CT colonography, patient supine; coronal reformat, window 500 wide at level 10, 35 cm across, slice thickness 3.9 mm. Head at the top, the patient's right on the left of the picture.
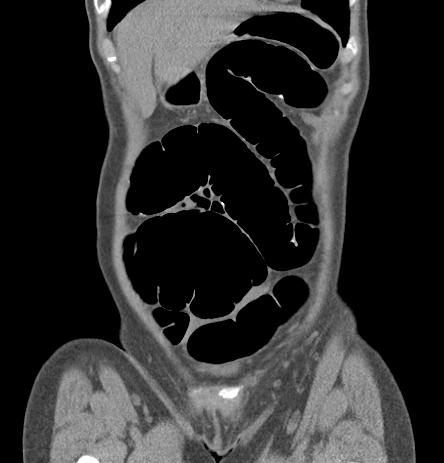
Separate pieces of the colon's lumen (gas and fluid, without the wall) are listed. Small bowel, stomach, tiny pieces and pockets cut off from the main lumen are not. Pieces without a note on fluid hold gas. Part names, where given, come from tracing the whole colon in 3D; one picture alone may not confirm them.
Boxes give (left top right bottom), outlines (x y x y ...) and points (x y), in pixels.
7 separate pieces of colon lumen.
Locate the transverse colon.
Across the midline, outline (203 124 229 130 265 168 271 185 285 200 289 219 284 224 291 224 289 244 295 248 300 245 297 224 314 230 314 244 305 261 286 268 269 265 239 218 226 209 223 194 213 190 209 172 203 184 161 210 146 213 131 209 132 179 143 152 158 142 165 153 163 138 169 132 191 126 198 134), 4.2 cm wide; on the patient's left, outline (245 41 293 52 323 83 324 92 319 100 297 106 288 102 282 91 270 92 259 87 251 74 245 76 229 67 225 69 229 76 247 82 262 94 295 129 303 143 307 181 283 184 276 173 278 167 273 164 283 152 264 155 257 148 260 140 247 139 231 123 233 116 224 117 212 105 207 84 211 60 230 45), 3.5 cm wide; on the patient's left, (293 187 307 201), 0.9 cm wide; on the patient's left, (298 206 314 221), 1.1 cm wide.
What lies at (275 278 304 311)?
Sigmoid-descending junction, 2.1 cm wide.
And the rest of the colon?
Cecum near the ascending colon, near the midline, (126 211 266 317), 6.0 cm wide.
Sigmoid colon, near the midline, outline (266 296 274 301 284 317 258 347 235 358 217 362 199 359 191 353 189 340 198 329 227 321 237 324 238 314 245 307), 3.0 cm wide.